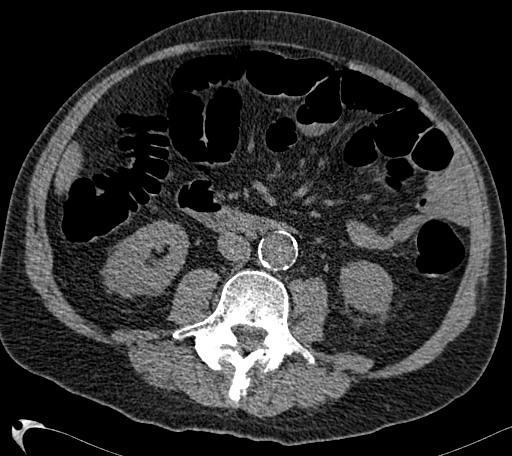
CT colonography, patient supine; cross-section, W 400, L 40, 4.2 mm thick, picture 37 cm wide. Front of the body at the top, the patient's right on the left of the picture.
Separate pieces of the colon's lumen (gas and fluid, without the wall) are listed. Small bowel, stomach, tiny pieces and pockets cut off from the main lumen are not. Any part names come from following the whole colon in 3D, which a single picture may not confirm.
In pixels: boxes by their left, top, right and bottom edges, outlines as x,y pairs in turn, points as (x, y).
Height: about 4 cm above the iliac crests. 3 separate pieces of colon lumen.
1. Transverse colon running into the right colic (hepatic) flexure, on the patient's right: outline (146,136,165,140,160,144,142,142,166,153,163,157,142,153,166,165,162,176,146,168,139,170,157,182,158,190,149,191,137,181,147,197,145,202,140,202,126,186,124,190,134,203,134,209,125,205,126,216,104,232,92,233,87,239,70,239,63,223,74,184,85,179,93,188,93,198,101,197,107,188,99,185,96,178,102,176,111,180,122,171,136,169,138,146,122,145,127,139,136,141); 2.8 cm wide; gas-filled, no fluid.
2. Descending colon, on the patient's left: outline (431,222,438,222,445,225,461,247,461,251,458,250,456,252,453,262,446,269,442,268,419,247,420,232); 2.5 cm wide; gas-filled, no fluid.
3. Descending colon, on the patient's left: (l=419, t=261, r=437, b=271); 0.7 cm wide; filled with gas.
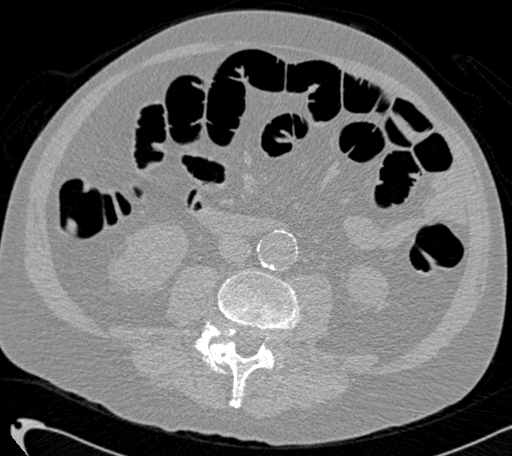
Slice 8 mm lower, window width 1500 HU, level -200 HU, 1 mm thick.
4 separate pieces of colon lumen.
1. Right colic (hepatic) flexure, on the patient's right: (l=60, t=180, r=102, b=237); 2.3 cm wide; gas-filled, no fluid.
2. Right colic (hepatic) flexure, on the patient's right: (l=103, t=195, r=116, b=224); 0.7 cm wide; gas-filled, no fluid.
3. Right colic (hepatic) flexure, on the patient's right: (l=116, t=193, r=129, b=214); 0.7 cm wide; gas-filled, no fluid.
4. Descending colon, on the patient's left: outline (440,224,445,226,461,244,462,255,460,259,452,266,441,265,434,257,416,245,419,253,428,264,428,269,425,271,422,268,416,268,411,261,410,252,416,244,419,231,422,228); 2.2 cm wide; filled with gas.
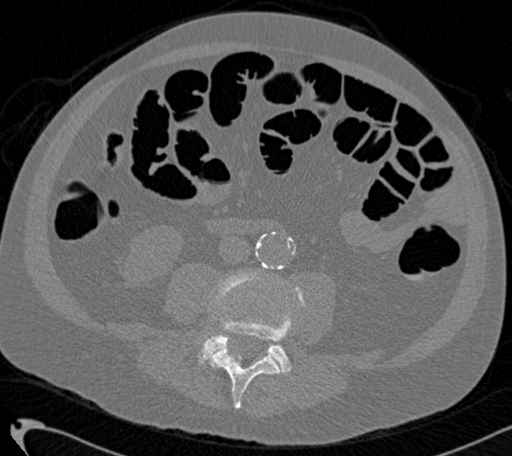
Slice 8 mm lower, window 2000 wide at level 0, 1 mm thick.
3 separate pieces of colon lumen.
1. Right colic (hepatic) flexure running into the ascending colon, on the patient's right: (l=55, t=183, r=97, b=238); 2.6 cm wide; filled with gas.
2. Right colic (hepatic) flexure, on the patient's right: (l=109, t=201, r=117, b=215); 0.6 cm wide; gas only.
3. Descending colon, on the patient's left: outline (433,226,441,228,457,243,459,249,457,258,436,270,419,267,417,276,409,277,408,273,401,269,399,263,404,245,418,229,423,228,425,232,430,232); 2.7 cm wide; under 5% fluid, contrast-tagged, about 200 HU, up to 4 mm deep, fluid at (l=408, t=273, r=417, b=278).